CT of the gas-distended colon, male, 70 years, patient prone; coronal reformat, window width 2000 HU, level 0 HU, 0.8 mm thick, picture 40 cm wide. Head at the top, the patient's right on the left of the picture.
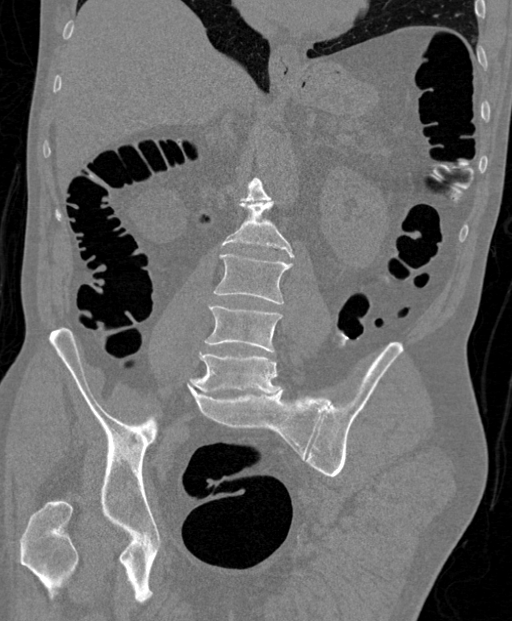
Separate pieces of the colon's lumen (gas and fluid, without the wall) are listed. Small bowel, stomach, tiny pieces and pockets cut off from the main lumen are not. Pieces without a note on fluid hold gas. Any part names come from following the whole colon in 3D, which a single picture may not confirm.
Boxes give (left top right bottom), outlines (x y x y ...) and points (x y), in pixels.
13 separate pieces of colon lumen.
1. Ascending colon near the cecum, on the patient's right: outline (79 176 106 191 99 208 112 209 106 218 119 220 111 230 124 229 118 237 132 237 137 247 129 255 146 257 139 267 151 284 151 309 140 321 128 309 123 314 131 324 107 327 95 320 92 328 80 319 93 315 79 308 78 292 87 285 102 294 105 280 93 276 107 265 88 266 96 255 81 256 87 248 77 238 84 234 72 228 76 219 67 206 79 206 67 201 68 190); 3.5 cm wide.
2. Ascending colon, on the patient's right: outline (122 147 131 147 150 173 142 179 136 180 132 178 129 183 124 182 120 187 112 187 90 169 88 165 92 164 100 154 110 151 114 152 121 161 122 158 118 150); 2.1 cm wide.
3. Cecum, on the patient's right: (106 329 140 357); 1.9 cm wide.
4. Ascending colon near the hepatic flexure, on the patient's right: outline (149 140 154 143 158 150 166 167 165 169 154 170 139 148 139 144 141 142); 1.1 cm wide.
5. Ascending colon near the hepatic flexure, on the patient's right: outline (167 140 171 140 176 144 182 154 182 162 179 163 175 160 172 165 170 164 160 145 160 141 167 143); 1.2 cm wide.
6. Rectum, near the midline: (182 477 291 568); 5.6 cm wide.
7. Ascending colon near the hepatic flexure, on the patient's right: (183 141 196 159); 0.7 cm wide.
8. Sigmoid colon near the rectum, on the patient's right: outline (220 443 249 447 257 453 254 455 257 458 249 465 232 473 223 474 218 479 206 478 207 484 204 488 213 487 207 495 198 497 189 494 183 484 183 475 192 456 199 448); 2.6 cm wide.
9. Descending colon near the sigmoid colon, on the patient's left: outline (355 295 364 296 368 306 362 316 356 317 362 327 361 333 354 338 350 338 345 331 338 326 339 315 346 302); 1.6 cm wide; gas, with bright residue at its wall.
10. Descending colon, on the patient's left: (389 259 408 278); 1.1 cm wide.
11. Descending colon, on the patient's left: (397 205 440 267); 2.1 cm wide.
12. Descending colon running into the splenic flexure, on the patient's left: (415 33 474 197); 3.5 cm wide; gas, with bright residue at its wall.
13. Junction of the sigmoid and descending colon, on the patient's left: (415 274 428 286); 0.8 cm wide.